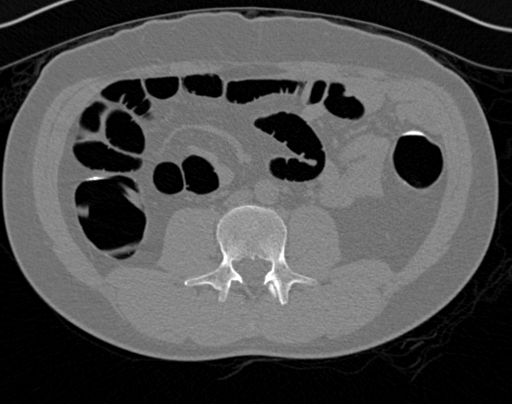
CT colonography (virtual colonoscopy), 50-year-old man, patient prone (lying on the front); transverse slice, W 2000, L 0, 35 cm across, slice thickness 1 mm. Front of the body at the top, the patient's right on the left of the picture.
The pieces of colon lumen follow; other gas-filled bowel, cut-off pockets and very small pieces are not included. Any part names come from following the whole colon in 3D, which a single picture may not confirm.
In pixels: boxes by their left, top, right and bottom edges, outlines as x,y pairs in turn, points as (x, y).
Height: about 4 cm above the top of the iliac crests. Colon lumen: 3 pieces.
Ascending colon, on the patient's right, at (l=75, t=176, r=145, b=249): 3.5 cm wide, gas, with bright residue at its wall. Transverse colon, on the patient's right, at (l=81, t=103, r=103, b=130): 1.2 cm wide, filled with gas. Descending colon, on the patient's left, at (l=394, t=131, r=441, b=186): 3.1 cm wide, about 5% fluid, tagged bright, near 850 HU, up to 4 mm deep, fluid at (l=403, t=131, r=423, b=136).